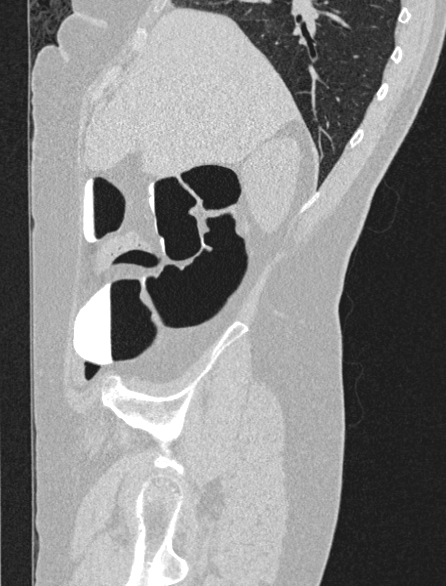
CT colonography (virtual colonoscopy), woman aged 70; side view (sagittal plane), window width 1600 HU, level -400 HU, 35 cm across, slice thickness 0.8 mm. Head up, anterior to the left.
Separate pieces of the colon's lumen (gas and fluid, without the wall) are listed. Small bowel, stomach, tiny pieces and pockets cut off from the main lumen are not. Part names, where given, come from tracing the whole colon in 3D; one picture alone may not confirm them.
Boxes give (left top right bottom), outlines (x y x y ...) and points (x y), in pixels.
Position: prone, as the fluid layers on the anterior side.
The plane lies 9 cm right of the midline. The open lumen of the colon shows in 5 places.
Colon at (74 280 155 363): 5.5 cm wide, fluid fills about 45%, tagged bright, near 810 HU, up to 31 mm deep, fluid at (74 283 113 363). Colon at (83 177 124 240): 3.1 cm wide, 30% of it is fluid, tagged bright, near 750 HU, up to 12 mm deep, fluid at (83 178 97 240). Colon at outline (224 214 234 220 234 232 244 244 246 267 239 284 208 319 194 325 166 325 147 289 147 279 157 279 167 265 183 270 203 250 210 252 213 247 204 241 204 235 210 231 207 219): 4.4 cm wide, gas only. Colon at (149 177 200 259): 2.9 cm wide, 5% of it is fluid, tagged (650 HU), up to 5 mm deep, fluid at (149 182 155 207). Colon at (181 165 240 208): 3.1 cm wide, gas-filled, no fluid.